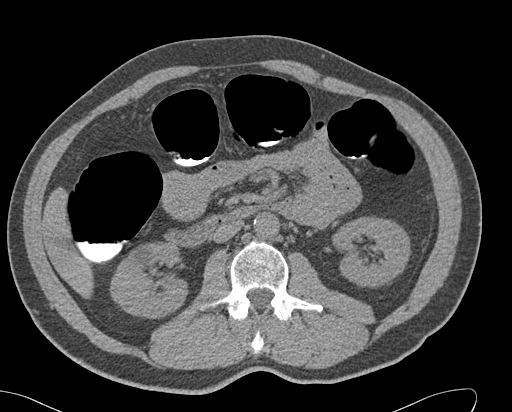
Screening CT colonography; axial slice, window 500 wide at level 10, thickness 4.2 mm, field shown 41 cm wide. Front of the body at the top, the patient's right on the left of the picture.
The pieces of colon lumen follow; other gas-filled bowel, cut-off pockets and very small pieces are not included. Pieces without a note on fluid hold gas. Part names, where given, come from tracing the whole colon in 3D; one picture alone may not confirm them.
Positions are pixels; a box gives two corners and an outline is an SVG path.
The fluid lies against the back wall of the bowel, so the patient is supine (face up).
Height: about 7 cm above the top of the iliac crests. Colon lumen: 4 pieces.
Colonic loop, on the patient's right, at x1=70 y1=153 x2=161 y2=261: 6.1 cm wide, about 10% fluid, contrast-tagged, about 660 HU, up to 19 mm deep, fluid at x1=77 y1=238 x2=124 y2=261. Colonic loop, on the patient's right, at x1=155 y1=91 x2=218 y2=165: 4.9 cm wide, fluid fills about 10%, tagged bright, near 540 HU, fluid at x1=169 y1=149 x2=208 y2=165. Colonic loop, near the midline, at x1=226 y1=76 x2=309 y2=142: 4.5 cm wide, gas-filled; some tagged residue lies along the wall. Colonic loop, on the patient's left, at outline M363 100L377 103L388 113L392 122L389 130L400 135L411 154L406 168L396 169L373 159L372 150L386 136H381L382 128L375 129L367 137L363 152L357 156L343 153L331 140L328 128L331 119Z: 3.1 cm wide.
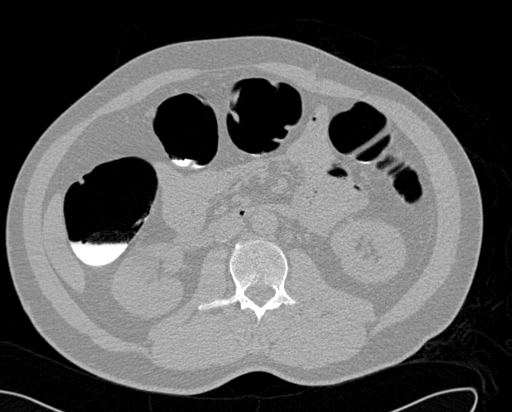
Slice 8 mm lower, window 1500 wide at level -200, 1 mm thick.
The open lumen of the colon shows in 6 places.
Colonic loop, on the patient's right, at x1=64 y1=157 x2=156 y2=265: 5.5 cm wide, 15% of it is fluid, tagged bright, near 670 HU, up to 21 mm deep, fluid at x1=70 y1=240 x2=125 y2=265. Colonic loop, on the patient's right, at x1=153 y1=94 x2=217 y2=168: 4.6 cm wide, fluid fills about 5%, tagged (600 HU), fluid at x1=172 y1=155 x2=202 y2=168. Colonic loop, near the midline, at x1=227 y1=79 x2=300 y2=152: 3.9 cm wide. Colonic loop, on the patient's left, at outline M358 102L365 103L375 109L385 118V122L366 141L347 152H341L330 138V123L334 117L349 111Z: 3.0 cm wide. Colonic loop, on the patient's left, at outline M387 136L388 140L386 144L376 156L368 160L357 158L363 152Z: 0.8 cm wide. Colonic loop, on the patient's left, at x1=394 y1=168 x2=420 y2=201: 1.8 cm wide.
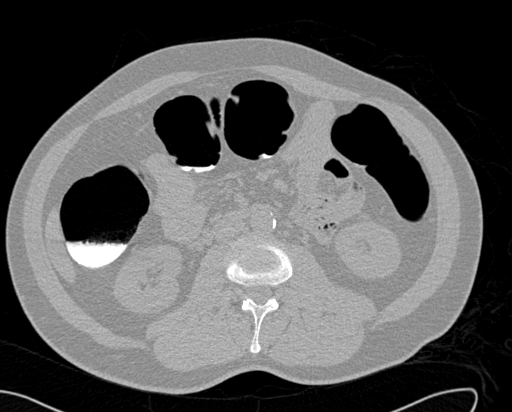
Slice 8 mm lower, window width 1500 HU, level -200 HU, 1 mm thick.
The open lumen of the colon shows in 5 places.
Colonic loop, on the patient's right, at x1=60 y1=166 x2=148 y2=267: 5.9 cm wide, 20% of it is fluid, tagged bright, near 680 HU, up to 22 mm deep, fluid at x1=66 y1=240 x2=125 y2=267. Colonic loop, on the patient's right, at x1=154 y1=96 x2=219 y2=171: 4.0 cm wide, about 5% fluid, contrast-tagged, about 770 HU, up to 6 mm deep, fluid at x1=181 y1=164 x2=213 y2=171. Colonic loop, on the patient's right, at x1=211 y1=99 x2=219 y2=126: 0.6 cm wide. Colonic loop, near the midline, at x1=224 y1=81 x2=292 y2=159: 4.4 cm wide, gas, with bright residue at its wall. Colonic loop, on the patient's left, at outline M361 104L386 117L424 175L427 203L415 220L400 214L384 187L366 170L367 164L352 161L332 142L336 120Z: 4.4 cm wide.